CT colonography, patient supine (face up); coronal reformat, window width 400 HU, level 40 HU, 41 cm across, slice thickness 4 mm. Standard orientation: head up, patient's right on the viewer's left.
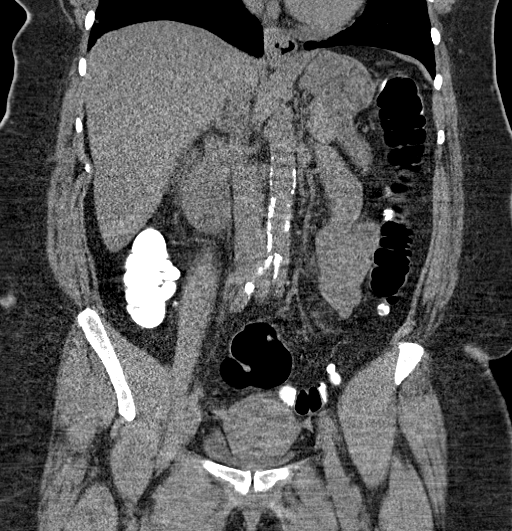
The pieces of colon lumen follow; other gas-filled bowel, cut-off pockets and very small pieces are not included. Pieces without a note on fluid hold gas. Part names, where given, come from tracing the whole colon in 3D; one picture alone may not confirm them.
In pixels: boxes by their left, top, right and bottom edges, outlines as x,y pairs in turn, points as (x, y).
7 separate pieces of colon lumen.
1. Loop of colon, on the patient's right: (l=124, t=230, r=180, b=326); 3.7 cm wide; fluid-filled, almost no gas, contrast-tagged, about 900 HU.
2. Loop of colon, near the midline: outline (255,324,266,326,265,343,281,345,289,356,290,365,286,377,277,384,266,386,250,382,239,386,226,378,223,366,231,360,246,375,252,372,251,364,234,355,232,346,239,334); 3.0 cm wide.
3. Loop of colon, on the patient's left: (l=296, t=391, r=306, b=413); 0.8 cm wide.
4. Loop of colon, on the patient's left: (l=310, t=389, r=320, b=410); 0.8 cm wide; gas-filled; some tagged residue lies along the wall.
5. Loop of colon, on the patient's left: outline (391,223,393,226,398,225,407,231,404,236,409,240,404,240,404,245,401,248,409,253,403,254,407,261,403,265,407,270,403,273,402,281,392,288,395,291,386,293,375,289,372,283,376,281,373,276,374,270,384,265,375,261,377,251,381,250,393,254,399,251,396,247,382,244,383,239,393,238,390,234,383,233,383,227); 1.9 cm wide.
6. Loop of colon, on the patient's left: (l=379, t=80, r=424, b=145); 2.8 cm wide; gas-filled; some tagged residue lies along the wall.
7. Loop of colon, on the patient's left: outline (416,146,421,147,420,153,411,153,408,156,413,159,416,158,416,161,397,162,391,159,391,156,398,150,400,151,405,148); 1.0 cm wide.